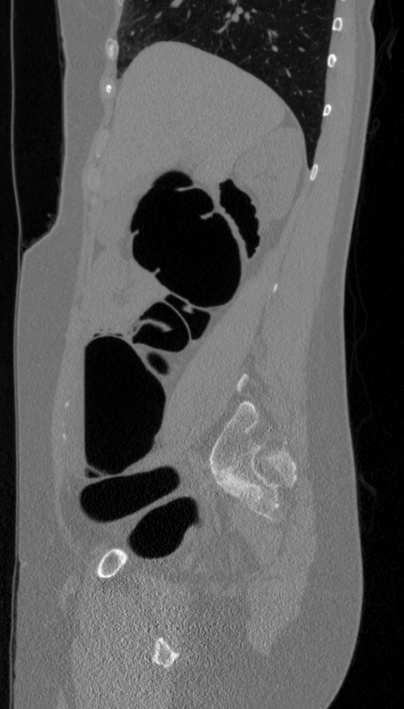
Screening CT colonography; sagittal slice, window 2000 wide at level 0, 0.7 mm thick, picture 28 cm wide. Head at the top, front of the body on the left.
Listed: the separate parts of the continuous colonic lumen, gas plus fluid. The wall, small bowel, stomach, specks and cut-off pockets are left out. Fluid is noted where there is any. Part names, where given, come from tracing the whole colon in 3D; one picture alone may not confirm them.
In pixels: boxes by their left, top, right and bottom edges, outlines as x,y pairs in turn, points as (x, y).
The fluid lies against the anterior wall of the bowel, so the patient is prone (face down).
The plane lies 5 cm right of the midline. 5 separate pieces of colon lumen.
1. Loop of colon: (l=62, t=337, r=164, b=477); 6.9 cm wide; 20% of it is fluid, untagged (0 HU), up to 19 mm deep, fluid at (l=62, t=348, r=88, b=477).
2. Loop of colon: outline (161,468,169,468,175,475,176,473,176,485,126,515,99,520,91,516,81,503,82,492,90,485); 2.8 cm wide.
3. Loop of colon: outline (179,498,189,498,193,502,193,512,196,514,194,520,188,523,179,543,172,551,163,556,143,557,133,549,130,536,146,514); 3.0 cm wide.
4. Loop of colon: (l=131, t=172, r=239, b=306); 5.5 cm wide.
5. Loop of colon: (l=149, t=355, r=165, b=372); 0.8 cm wide.